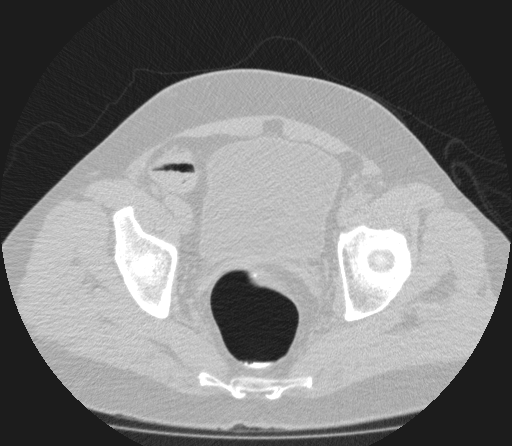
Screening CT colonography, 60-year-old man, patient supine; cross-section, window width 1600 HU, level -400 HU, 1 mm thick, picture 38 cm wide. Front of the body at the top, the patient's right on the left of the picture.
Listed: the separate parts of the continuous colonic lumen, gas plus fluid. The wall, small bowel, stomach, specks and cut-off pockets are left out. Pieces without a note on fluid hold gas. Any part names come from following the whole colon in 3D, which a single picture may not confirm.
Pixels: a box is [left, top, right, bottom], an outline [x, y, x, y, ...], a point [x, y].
The slice lies about 12 cm below the top of the iliac crests. Colon lumen: one piece.
1. Rectum, near the midline: [211, 271, 297, 360]; 5.3 cm wide; gas-filled; some tagged residue lies along the wall.